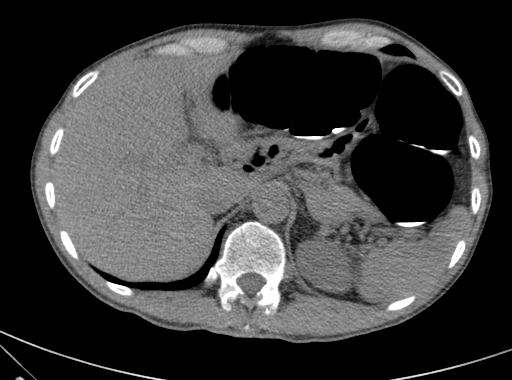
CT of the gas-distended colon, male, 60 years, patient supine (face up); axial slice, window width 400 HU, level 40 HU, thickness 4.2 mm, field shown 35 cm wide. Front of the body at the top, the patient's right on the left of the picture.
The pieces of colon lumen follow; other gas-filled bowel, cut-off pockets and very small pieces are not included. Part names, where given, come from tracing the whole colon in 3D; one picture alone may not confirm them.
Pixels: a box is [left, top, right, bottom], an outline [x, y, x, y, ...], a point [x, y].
Level: about 16 cm above the iliac crests. The open lumen of the colon shows in 3 places.
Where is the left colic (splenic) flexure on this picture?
On the patient's left, [377, 66, 460, 147], 4.1 cm wide, gas, with bright residue at its wall.
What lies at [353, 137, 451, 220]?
Descending colon near the left colic (splenic) flexure, 4.4 cm wide, gas-filled; some tagged residue lies along the wall.
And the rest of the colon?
Transverse colon, on the patient's left, [236, 48, 379, 137], 5.2 cm wide, under 5% fluid, tagged bright, near 640 HU, up to 5 mm deep, fluid at [333, 126, 343, 132].